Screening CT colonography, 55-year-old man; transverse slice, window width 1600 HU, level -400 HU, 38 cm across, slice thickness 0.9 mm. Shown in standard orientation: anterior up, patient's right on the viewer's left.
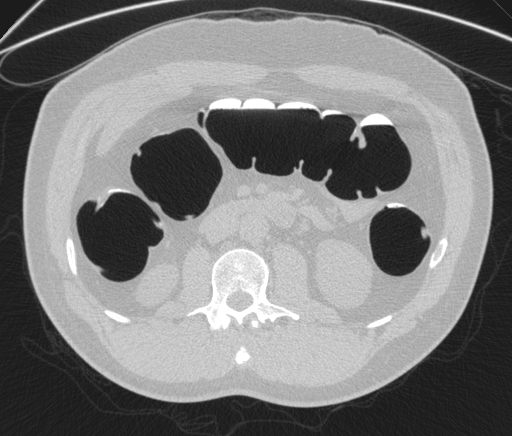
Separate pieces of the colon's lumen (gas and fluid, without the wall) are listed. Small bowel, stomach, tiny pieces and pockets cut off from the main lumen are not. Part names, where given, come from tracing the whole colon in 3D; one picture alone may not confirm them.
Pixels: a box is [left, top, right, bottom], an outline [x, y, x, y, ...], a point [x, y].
Patient prone (face down): fluid settles along the anterior wall.
The slice lies about 8 cm above the top of the iliac crests. The open lumen of the colon shows in 4 places.
1. Ascending colon, on the patient's right: [77, 193, 162, 280]; 4.8 cm wide; gas-filled; some tagged residue lies along the wall.
2. Transverse colon, on the patient's right: [131, 129, 221, 219]; 5.6 cm wide; filled with gas.
3. Transverse colon, on the patient's left: outline [229, 98, 241, 102, 262, 99, 276, 106, 307, 103, 315, 107, 321, 120, 326, 116, 347, 116, 354, 124, 348, 140, 357, 138, 356, 146, 361, 150, 367, 145, 362, 122, 371, 115, 381, 115, 390, 122, 407, 150, 408, 173, 397, 187, 382, 190, 376, 185, 371, 197, 363, 196, 358, 188, 357, 197, 349, 199, 335, 195, 327, 187, 333, 173, 330, 167, 321, 179, 312, 179, 302, 172, 302, 158, 288, 174, 259, 171, 254, 155, 249, 167, 237, 167, 206, 127, 210, 105]; 4.6 cm wide; 10% of it is fluid, tagged (600 HU), up to 11 mm deep, fluid at [210, 98, 315, 112] and [362, 114, 390, 127].
4. Descending colon, on the patient's left: [370, 203, 429, 275]; 3.8 cm wide; under 5% fluid, contrast-tagged, about 390 HU, up to 4 mm deep, fluid at [387, 203, 404, 208].